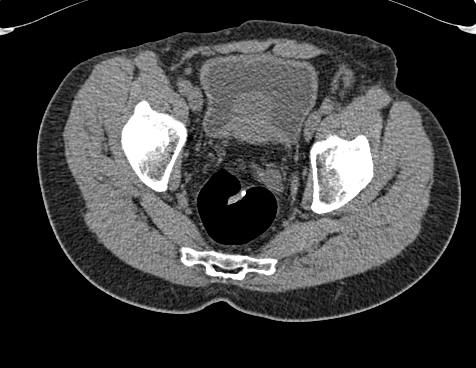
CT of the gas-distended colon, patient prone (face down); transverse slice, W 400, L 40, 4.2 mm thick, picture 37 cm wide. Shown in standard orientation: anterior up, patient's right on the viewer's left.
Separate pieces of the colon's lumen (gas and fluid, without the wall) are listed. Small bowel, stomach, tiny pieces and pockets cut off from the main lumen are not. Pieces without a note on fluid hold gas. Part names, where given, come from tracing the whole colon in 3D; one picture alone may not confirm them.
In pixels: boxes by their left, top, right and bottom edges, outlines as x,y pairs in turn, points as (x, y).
The slice lies about 11 cm below the top of the iliac crests. Colon lumen: one piece.
Loop of colon, near the midline, at (l=198, t=174, r=275, b=242): 3.0 cm wide.